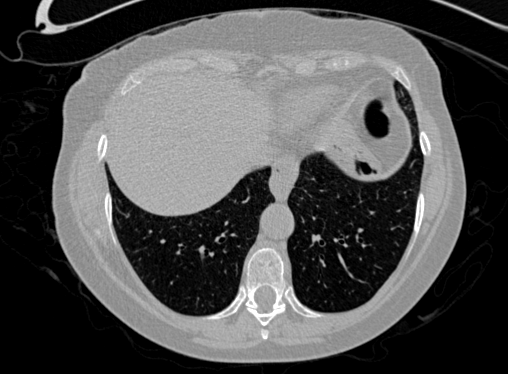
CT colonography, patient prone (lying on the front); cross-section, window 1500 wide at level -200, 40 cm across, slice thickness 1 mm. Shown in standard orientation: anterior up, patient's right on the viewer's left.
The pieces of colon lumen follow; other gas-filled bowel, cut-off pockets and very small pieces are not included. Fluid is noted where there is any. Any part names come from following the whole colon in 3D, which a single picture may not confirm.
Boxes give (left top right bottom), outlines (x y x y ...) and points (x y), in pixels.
The slice lies about 19 cm above the top of the iliac crests. The open lumen of the colon shows in one place.
1. Splenic flexure, on the patient's left: (365 101 387 136); 1.7 cm wide.
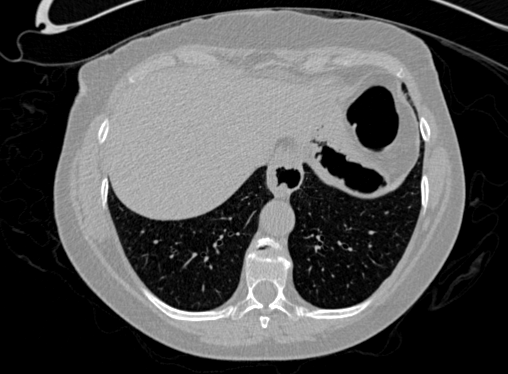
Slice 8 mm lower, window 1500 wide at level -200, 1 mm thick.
Colon lumen: one piece.
1. Splenic flexure, on the patient's left: (347 86 397 149); 3.2 cm wide.
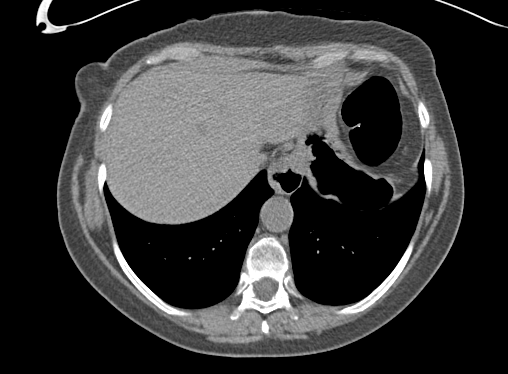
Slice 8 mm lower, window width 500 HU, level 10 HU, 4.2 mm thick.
The open lumen of the colon shows in one place.
1. Splenic flexure, on the patient's left: (342 78 400 163); 3.5 cm wide.